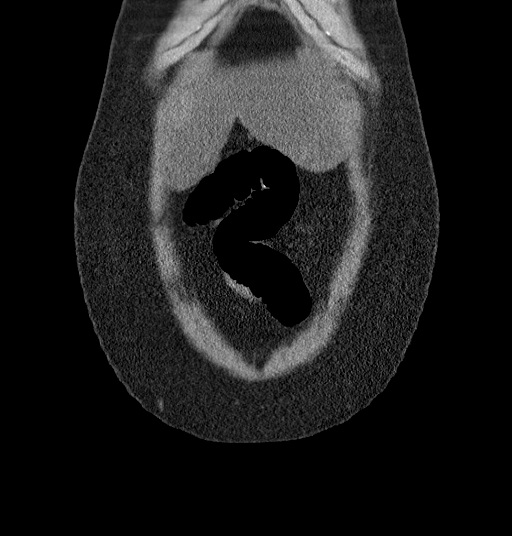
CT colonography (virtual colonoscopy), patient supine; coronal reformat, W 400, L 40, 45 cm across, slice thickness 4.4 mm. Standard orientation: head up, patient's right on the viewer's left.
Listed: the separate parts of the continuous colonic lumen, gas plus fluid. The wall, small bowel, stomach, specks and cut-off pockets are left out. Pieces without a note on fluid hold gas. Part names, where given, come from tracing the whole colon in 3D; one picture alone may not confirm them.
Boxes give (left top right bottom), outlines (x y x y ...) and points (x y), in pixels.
Colon lumen: one piece.
1. Transverse colon, across the midline: outline (258 148 275 151 289 160 297 184 296 201 288 218 273 234 244 242 271 249 297 271 309 307 303 316 288 322 271 310 251 284 238 281 224 269 214 245 224 220 249 200 253 201 254 192 270 191 272 187 258 176 258 188 250 182 248 192 241 198 232 191 232 202 213 218 203 212 203 222 198 222 188 208 202 182 222 164); 3.9 cm wide.